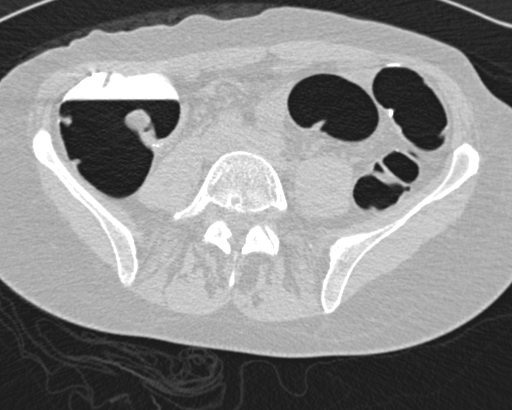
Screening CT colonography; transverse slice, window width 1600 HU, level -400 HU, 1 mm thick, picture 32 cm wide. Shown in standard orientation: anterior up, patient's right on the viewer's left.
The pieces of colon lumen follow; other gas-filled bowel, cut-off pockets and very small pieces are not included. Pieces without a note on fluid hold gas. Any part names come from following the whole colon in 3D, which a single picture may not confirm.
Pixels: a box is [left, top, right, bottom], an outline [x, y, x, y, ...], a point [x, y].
Patient prone: fluid settles along the anterior wall.
Height: about 3 cm below the top of the iliac crests. 5 separate pieces of colon lumen.
| Part | Side | Place | Width | Content |
| --- | --- | --- | --- | --- |
| cecum near the ascending colon | on the patient's right | [60, 73, 179, 196] | 4.0 cm | 25% of it is fluid, tagged bright, near 600 HU, up to 19 mm deep, fluid at [63, 73, 178, 102] |
| sigmoid colon | on the patient's left | [288, 74, 377, 140] | 3.2 cm | gas |
| junction of the sigmoid and descending colon | on the patient's left | [354, 176, 403, 208] | 1.8 cm | gas |
| sigmoid colon | on the patient's left | outline [385, 68, 404, 68, 414, 72, 438, 100, 445, 116, 445, 125, 437, 135, 442, 138, 438, 146, 427, 149, 416, 145, 395, 120, 395, 109, 385, 107, 377, 100, 373, 84, 378, 73] | 2.9 cm | gas-filled; some tagged residue lies along the wall |
| junction of the sigmoid and descending colon | on the patient's left | outline [394, 152, 404, 155, 417, 166, 417, 174, 412, 180, 403, 180, 384, 163, 384, 158] | 1.3 cm | gas |